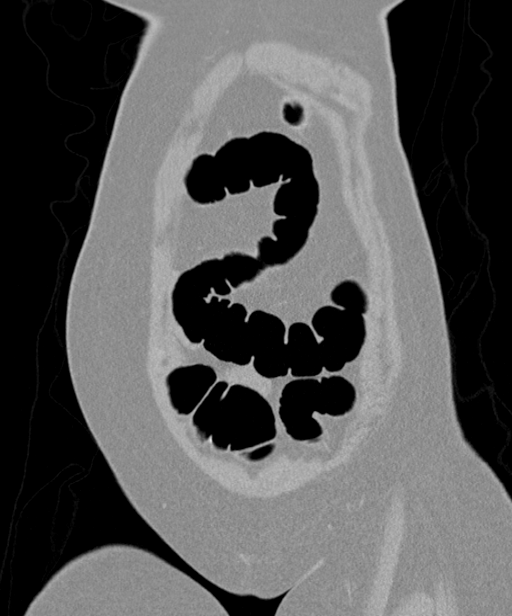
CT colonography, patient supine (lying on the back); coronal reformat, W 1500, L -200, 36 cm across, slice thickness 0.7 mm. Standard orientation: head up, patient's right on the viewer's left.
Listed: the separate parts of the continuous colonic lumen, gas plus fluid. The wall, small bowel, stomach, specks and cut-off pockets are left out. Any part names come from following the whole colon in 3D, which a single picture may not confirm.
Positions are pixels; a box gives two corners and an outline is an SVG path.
5 separate pieces of colon lumen.
1. Colon, on the patient's right: x1=168 y1=365 x2=215 y2=413; 2.6 cm wide; no fluid.
2. Colon, across the midline: outline M264 132L285 136L309 154L317 185L313 219L292 256L265 264L235 286L225 277L228 293L210 286L202 299L227 300L228 309L243 306L245 323L256 311L275 316L283 324L284 345L291 325L303 323L318 345L324 337L313 326L314 315L325 306L345 310L332 293L343 283L355 284L364 301V335L357 354L338 370L323 365L314 375H294L289 366L283 375H263L254 355L239 364L217 357L204 338L192 341L173 310V293L186 271L227 256L257 260L260 242L278 239L274 224L287 216L275 212L274 202L290 177L280 174L261 186L250 178L247 189L234 193L224 186V195L212 202L192 197L186 179L201 155L214 157L232 140Z; 3.4 cm wide; no fluid.
3. Colon, near the midline: x1=194 y1=382 x2=274 y2=449; 4.0 cm wide; gas-filled, no fluid.
4. Colon, near the midline: x1=250 y1=445 x2=271 y2=458; 0.7 cm wide; gas only.
5. Colon, on the patient's left: x1=279 y1=376 x2=354 y2=439; 2.6 cm wide; no fluid.